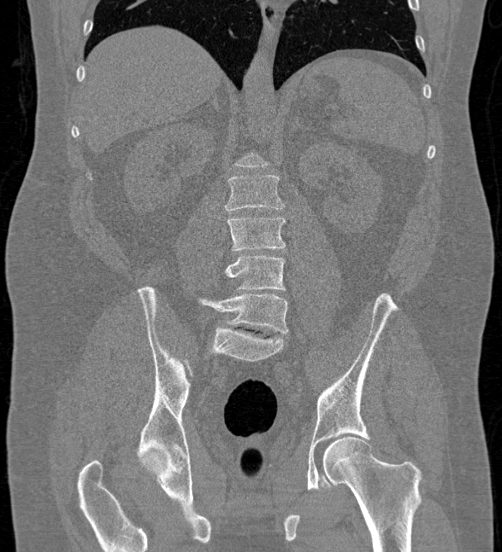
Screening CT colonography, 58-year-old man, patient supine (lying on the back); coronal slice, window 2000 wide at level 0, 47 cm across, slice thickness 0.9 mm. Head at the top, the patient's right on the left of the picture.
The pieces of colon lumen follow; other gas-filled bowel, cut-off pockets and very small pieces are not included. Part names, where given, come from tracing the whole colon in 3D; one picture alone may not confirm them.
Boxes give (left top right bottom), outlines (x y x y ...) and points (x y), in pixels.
2 separate pieces of colon lumen.
1. Rectum, near the midline: (224 380 276 436); 4.5 cm wide; gas only.
2. Rectum, near the midline: (241 450 261 472); 1.7 cm wide; gas only.